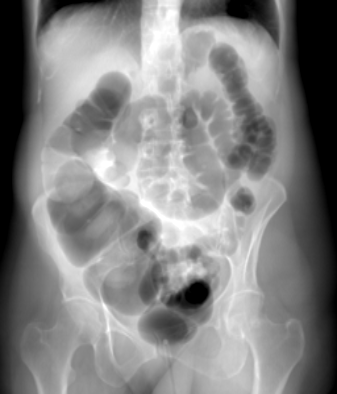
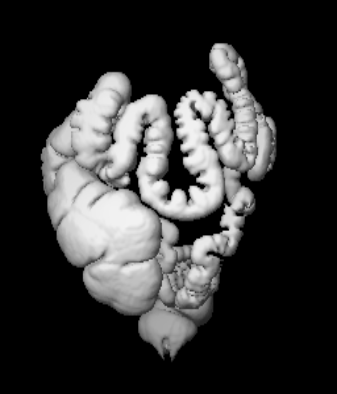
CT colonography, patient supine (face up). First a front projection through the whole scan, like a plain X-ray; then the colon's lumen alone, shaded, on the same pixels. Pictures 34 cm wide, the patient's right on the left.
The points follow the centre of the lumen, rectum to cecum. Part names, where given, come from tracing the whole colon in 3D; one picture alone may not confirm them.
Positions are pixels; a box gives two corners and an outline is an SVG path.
Rectum: (x=175, y=351) -> (x=165, y=322) -> (x=197, y=301) -> (x=197, y=292).
Upper rectum or lowest sigmoid colon: (x=197, y=292) -> (x=165, y=289) -> (x=153, y=281).
Sigmoid colon: (x=153, y=281) -> (x=178, y=262) -> (x=192, y=252) -> (x=161, y=254) -> (x=146, y=238) -> (x=169, y=233) -> (x=163, y=266) -> (x=168, y=296) -> (x=170, y=281) -> (x=201, y=272) -> (x=203, y=292) -> (x=189, y=299) -> (x=199, y=287) -> (x=210, y=265) -> (x=216, y=243) -> (x=233, y=230) -> (x=245, y=196) -> (x=248, y=208) -> (x=231, y=182) -> (x=246, y=148).
Sigmoid-descending junction: (x=246, y=148) -> (x=269, y=131) -> (x=259, y=166) -> (x=256, y=172).
Descending colon: (x=256, y=172) -> (x=262, y=137) -> (x=246, y=103) -> (x=236, y=76).
Splenic flexure: (x=236, y=76) -> (x=220, y=57) -> (x=226, y=69).
Transverse colon: (x=226, y=69) -> (x=242, y=102) -> (x=246, y=140) -> (x=233, y=159) -> (x=220, y=122) -> (x=192, y=104) -> (x=195, y=138) -> (x=213, y=175) -> (x=198, y=207) -> (x=161, y=204) -> (x=151, y=169) -> (x=161, y=130) -> (x=138, y=111) -> (x=125, y=148) -> (x=113, y=175) -> (x=101, y=162) -> (x=90, y=134) -> (x=97, y=116).
Hepatic flexure: (x=97, y=116) -> (x=115, y=89) -> (x=105, y=110).
Ascending colon: (x=105, y=110) -> (x=81, y=138) -> (x=60, y=162) -> (x=74, y=192) -> (x=89, y=220).
Cecum-ascending junction: (x=89, y=220) -> (x=120, y=238).
Cecum: (x=120, y=238) -> (x=128, y=274).
The colon measures 220 cm along its middle. It holds 1,440 mL of gas and 160 mL of fluid. Most fluid lies in the ascending colon (100 mL). Widest in the ascending colon, 5.6 cm. Above the top of the iliac crests, the splenic flexure rises 11 cm and the hepatic flexure 8 cm. The transverse colon dips 4 cm below the top of the iliac crests. The sigmoid colon loops up to 3 cm above the top of the iliac crests.